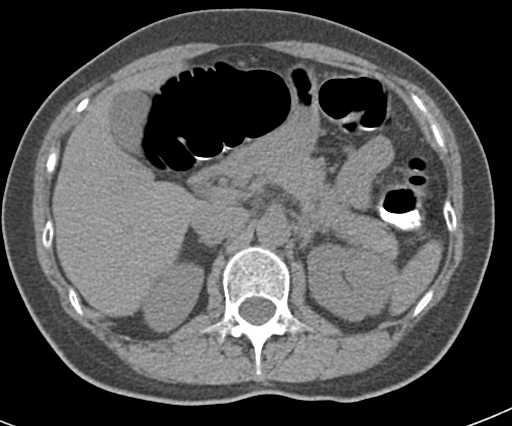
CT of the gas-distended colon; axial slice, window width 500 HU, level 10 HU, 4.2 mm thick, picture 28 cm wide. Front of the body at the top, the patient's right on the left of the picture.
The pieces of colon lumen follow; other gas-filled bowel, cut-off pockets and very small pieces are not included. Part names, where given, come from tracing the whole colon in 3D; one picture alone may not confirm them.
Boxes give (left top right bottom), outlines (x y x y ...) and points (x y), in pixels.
The fluid lies against the posterior wall of the bowel, so the patient is supine.
Level: about 11 cm above the top of the iliac crests. 3 separate pieces of colon lumen.
| Part | Side | Place | Width | Content |
| --- | --- | --- | --- | --- |
| transverse colon running into the hepatic flexure | near the midline | (149 65 288 167) | 3.7 cm | gas-filled, no fluid |
| splenic flexure running into the transverse colon | on the patient's left | outline (363 78 367 79 367 85 375 93 379 91 378 85 380 85 380 93 385 105 379 123 371 126 364 124 370 105 361 108 354 106 339 117 328 113 323 108 320 94 322 87 327 82 349 79 359 82) | 1.8 cm | gas only |
| descending colon | on the patient's left | (383 190 414 230) | 1.4 cm | about 50% fluid, tagged (1150 HU), up to 13 mm deep, fluid at (383 208 414 230) |